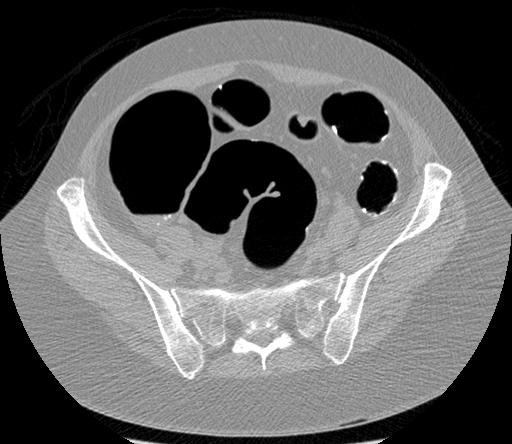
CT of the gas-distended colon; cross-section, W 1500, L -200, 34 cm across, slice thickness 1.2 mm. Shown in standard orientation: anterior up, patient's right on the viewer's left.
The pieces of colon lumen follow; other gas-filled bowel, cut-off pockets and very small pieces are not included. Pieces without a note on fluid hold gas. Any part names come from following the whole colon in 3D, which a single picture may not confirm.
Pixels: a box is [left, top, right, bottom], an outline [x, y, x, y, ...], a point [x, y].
Patient supine (face up): fluid settles along the back wall.
Height: about 5 cm below the iliac crests. The open lumen of the colon shows in 6 places.
Cecum, on the patient's right, at [110, 91, 210, 232]: 6.2 cm wide, about 5% fluid, not tagged, about 50 HU, up to 14 mm deep, fluid at [130, 212, 173, 232]. Sigmoid colon, across the midline, at outline [237, 140, 270, 143, 285, 150, 314, 185, 316, 202, 304, 237, 275, 266, 265, 267, 250, 260, 243, 244, 253, 206, 265, 197, 281, 195, 279, 190, 270, 191, 276, 185, 274, 180, 257, 195, 251, 196, 246, 187, 242, 189, 247, 202, 224, 232, 206, 230, 184, 211, 213, 153]: 3.8 cm wide. Sigmoid colon, near the midline, at [212, 80, 269, 125]: 2.6 cm wide. Sigmoid colon, near the midline, at [214, 116, 231, 131]: 0.6 cm wide. Sigmoid colon, on the patient's left, at [322, 92, 388, 142]: 3.2 cm wide, gas, with bright residue at its wall. Sigmoid-descending junction, on the patient's left, at [357, 162, 396, 212]: 2.1 cm wide, gas, with bright residue at its wall.